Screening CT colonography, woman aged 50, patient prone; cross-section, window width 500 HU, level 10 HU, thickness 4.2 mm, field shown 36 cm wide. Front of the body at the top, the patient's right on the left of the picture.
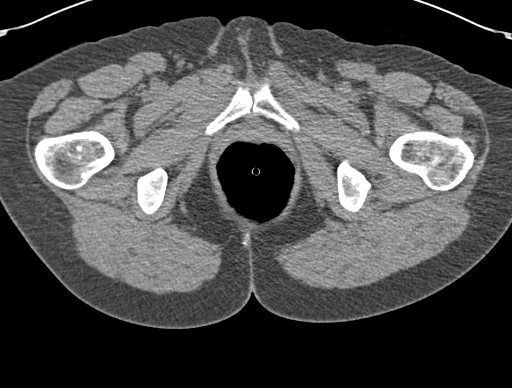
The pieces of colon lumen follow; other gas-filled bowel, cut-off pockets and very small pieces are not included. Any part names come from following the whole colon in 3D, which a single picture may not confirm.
Positions are pixels; a box gives two corners and an outline is an SVG path.
Height: about 18 cm below the iliac crests. One piece of colon lumen.
1. Rectum, near the midline: x1=218 y1=144 x2=293 y2=216; 4.6 cm wide; no fluid.